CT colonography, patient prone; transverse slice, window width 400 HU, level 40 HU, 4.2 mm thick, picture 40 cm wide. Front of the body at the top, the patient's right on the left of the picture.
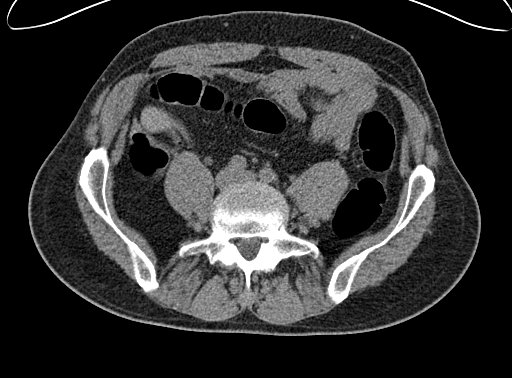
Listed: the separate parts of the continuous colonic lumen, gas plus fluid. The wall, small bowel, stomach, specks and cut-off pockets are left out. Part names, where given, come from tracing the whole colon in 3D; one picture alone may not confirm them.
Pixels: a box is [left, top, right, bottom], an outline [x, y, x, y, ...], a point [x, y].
Level: about 3 cm below the top of the iliac crests. The open lumen of the colon shows in 6 places.
Cecum, on the patient's right, at [134, 147, 151, 168]: 1.2 cm wide, no fluid. Sigmoid colon, on the patient's right, at [160, 74, 200, 103]: 1.8 cm wide, filled with gas. Sigmoid colon, on the patient's right, at [202, 88, 221, 107]: 1.2 cm wide, no fluid. Sigmoid colon, near the midline, at [245, 101, 283, 131]: 2.2 cm wide, gas-filled, no fluid. Sigmoid-descending junction, on the patient's left, at outline [369, 179, 377, 182, 381, 187, 382, 198, 377, 202, 379, 211, 367, 225, 349, 233, 339, 232, 335, 227, 335, 220, 341, 204, 352, 191, 360, 192, 359, 184]: 2.6 cm wide, no fluid. Sigmoid colon, on the patient's left, at [360, 114, 393, 168]: 2.2 cm wide, filled with gas.